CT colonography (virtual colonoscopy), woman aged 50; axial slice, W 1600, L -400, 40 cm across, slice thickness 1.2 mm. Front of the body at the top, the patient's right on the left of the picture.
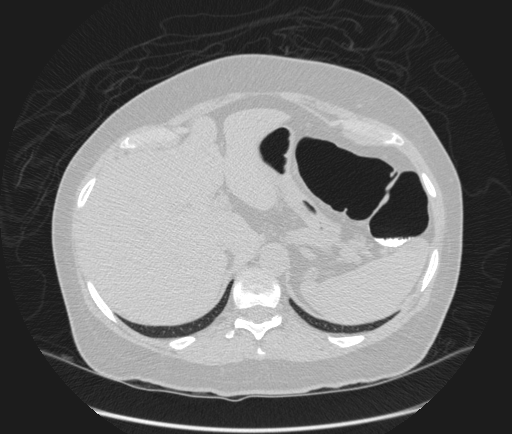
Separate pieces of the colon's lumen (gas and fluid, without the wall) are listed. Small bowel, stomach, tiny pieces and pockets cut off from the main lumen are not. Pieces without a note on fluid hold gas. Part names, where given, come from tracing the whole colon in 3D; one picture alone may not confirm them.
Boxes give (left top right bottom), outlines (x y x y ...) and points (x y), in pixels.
Position: supine, as the fluid layers on the back side.
Height: about 18 cm above the top of the iliac crests. The open lumen of the colon shows in 2 places.
1. Left colic (splenic) flexure running into the transverse colon, on the patient's left: outline (304 138 326 141 358 157 378 159 391 167 389 177 393 177 368 216 352 218 347 214 347 207 333 208 308 187 296 157 297 146); 4.4 cm wide.
2. Left colic (splenic) flexure, on the patient's left: (370 172 427 246); 3.6 cm wide; fluid fills about 10%, contrast-tagged, about 800 HU, up to 9 mm deep, fluid at (375 235 419 246).